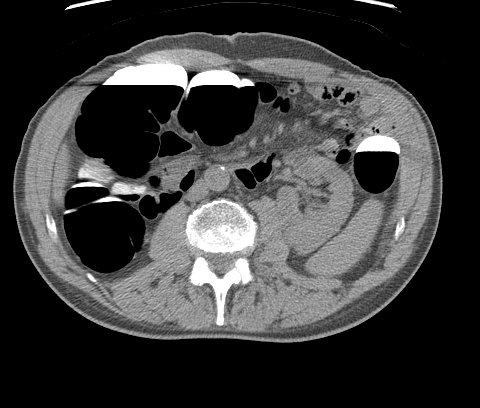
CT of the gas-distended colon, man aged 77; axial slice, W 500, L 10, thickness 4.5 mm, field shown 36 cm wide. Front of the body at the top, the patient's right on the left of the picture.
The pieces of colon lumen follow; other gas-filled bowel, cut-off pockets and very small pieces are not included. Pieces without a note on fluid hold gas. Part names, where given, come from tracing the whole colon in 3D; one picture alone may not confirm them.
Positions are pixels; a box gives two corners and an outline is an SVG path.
Patient prone (lying on the front): fluid settles along the front wall.
The slice lies about 4 cm above the top of the iliac crests. 5 separate pieces of colon lumen.
1. Ascending colon near the hepatic flexure, on the patient's right: outline M108 198H115L133 210L142 223V229L124 225L132 255L123 265L102 271L88 265L85 261L89 256L72 245L65 223L77 212L103 204Z; 3.7 cm wide; a little fluid, tagged (920 HU), up to 4 mm deep, fluid at x1=105 y1=198 x2=115 y2=202.
2. Ascending colon, on the patient's right: outline M88 187L102 188L106 191V193L83 201L76 205L69 206L67 204V196L71 190L76 188Z; 1.2 cm wide; gas, with bright residue at its wall.
3. Transverse colon, on the patient's right: outline M146 64L179 66L186 80L203 72L226 71L250 82L255 102L249 123L240 130L233 120L228 141L206 142L195 127L193 88L185 85L165 120H160L151 107L145 110L158 127L156 131L139 130L156 136L153 157L107 159L90 154L80 145L76 129L78 119L89 114L82 109L86 99L118 70Z; 4.3 cm wide; about 20% fluid, tagged (1080 HU), up to 19 mm deep, fluid at x1=103 y1=64 x2=252 y2=89.
4. Transverse colon near the hepatic flexure, on the patient's right: x1=114 y1=163 x2=142 y2=173; 0.7 cm wide.
5. Descending colon, on the patient's left: x1=355 y1=136 x2=398 y2=191; 3.1 cm wide; fluid fills about 30%, tagged (1120 HU), up to 13 mm deep, fluid at x1=357 y1=136 x2=398 y2=153.